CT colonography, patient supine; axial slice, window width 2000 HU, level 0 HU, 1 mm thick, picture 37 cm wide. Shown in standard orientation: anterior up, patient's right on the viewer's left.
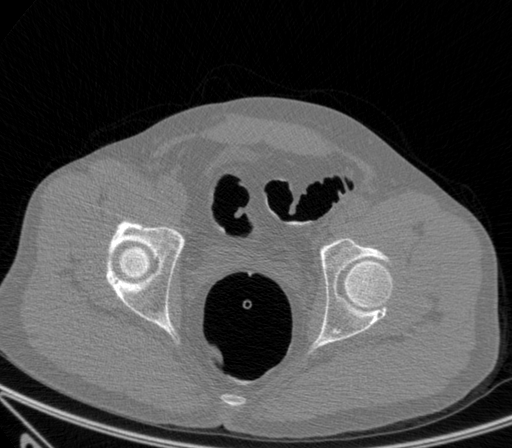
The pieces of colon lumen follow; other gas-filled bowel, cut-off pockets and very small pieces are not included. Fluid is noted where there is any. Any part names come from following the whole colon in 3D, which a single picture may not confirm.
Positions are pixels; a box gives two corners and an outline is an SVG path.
Level: about 14 cm below the iliac crests. Colon lumen: 3 pieces.
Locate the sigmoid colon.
On the patient's right, x1=213 y1=175 x2=250 y2=234, 2.0 cm wide; near the midline, outline M336 177L340 180L344 191L338 188L336 201L332 200L330 207L324 213L307 224H288L269 204L265 188L272 181L287 184L291 195L287 214L292 216L297 211L301 196L308 193L307 189L310 185L316 182L322 185L326 178L332 180Z, 1.9 cm wide, 5% of it is fluid, contrast-tagged, about 350 HU, up to 5 mm deep, fluid at x1=285 y1=219 x2=313 y2=225.
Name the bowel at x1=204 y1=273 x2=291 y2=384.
Rectum, 6.0 cm wide, a little fluid, tagged (240 HU), up to 7 mm deep, fluid at x1=229 y1=376 x2=252 y2=384.